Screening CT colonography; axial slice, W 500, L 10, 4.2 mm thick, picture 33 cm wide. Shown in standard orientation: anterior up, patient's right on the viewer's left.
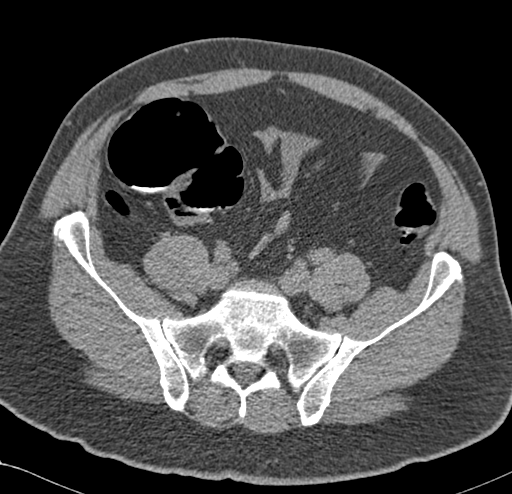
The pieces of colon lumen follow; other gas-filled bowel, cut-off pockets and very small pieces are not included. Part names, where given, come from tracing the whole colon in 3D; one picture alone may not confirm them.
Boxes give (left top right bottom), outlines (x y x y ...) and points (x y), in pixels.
Position: supine (lying on the back), as the fluid layers on the posterior side.
The slice lies about 4 cm below the top of the iliac crests. The open lumen of the colon shows in 2 places.
1. Cecum near the ascending colon, on the patient's right: outline (170 99 177 100 171 113 174 118 185 115 188 103 202 110 206 122 212 125 218 137 208 162 227 148 234 149 240 158 240 170 233 176 242 182 240 192 223 208 194 211 187 207 189 203 182 193 191 188 203 164 183 169 164 188 155 191 131 187 112 167 109 149 115 133 141 109); 4.5 cm wide; fluid fills about 5%, about 110 HU, up to 5 mm deep, fluid at (130 183 164 191) and (187 204 225 211).
2. Sigmoid-descending junction, on the patient's left: outline (415 184 421 185 421 188 415 194 424 196 424 201 429 205 428 211 434 214 433 219 429 223 424 221 415 225 408 225 401 222 398 223 396 217 405 209 403 204 406 197 405 191); 1.5 cm wide; filled with gas.